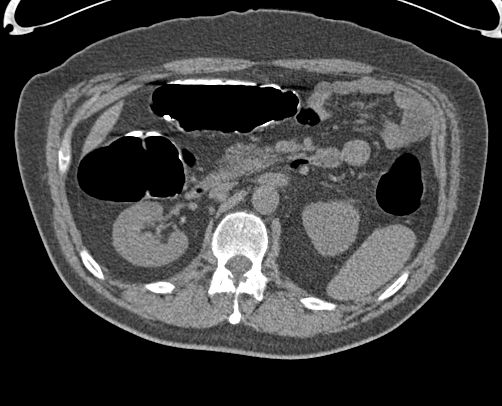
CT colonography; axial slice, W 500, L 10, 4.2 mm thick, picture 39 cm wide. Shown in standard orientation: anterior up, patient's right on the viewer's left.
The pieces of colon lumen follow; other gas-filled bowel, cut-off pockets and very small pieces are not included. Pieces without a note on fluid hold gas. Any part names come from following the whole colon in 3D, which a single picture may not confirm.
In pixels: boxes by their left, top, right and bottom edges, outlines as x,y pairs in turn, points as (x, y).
Position: prone (lying on the front), as the fluid layers on the anterior side.
The slice lies about 11 cm above the iliac crests. The open lumen of the colon shows in 3 places.
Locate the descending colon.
On the patient's left, (l=377, t=157, r=421, b=213), 3.0 cm wide.
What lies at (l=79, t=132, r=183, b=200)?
Ascending colon, 4.4 cm wide, a little fluid, contrast-tagged, about 510 HU, up to 6 mm deep, fluid at (l=127, t=132, r=158, b=139).
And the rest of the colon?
Transverse colon near the right colic (hepatic) flexure, across the midline, (l=153, t=80, r=297, b=130), 3.7 cm wide, about 10% fluid, contrast-tagged, about 440 HU, up to 6 mm deep, fluid at (l=172, t=80, r=255, b=87).